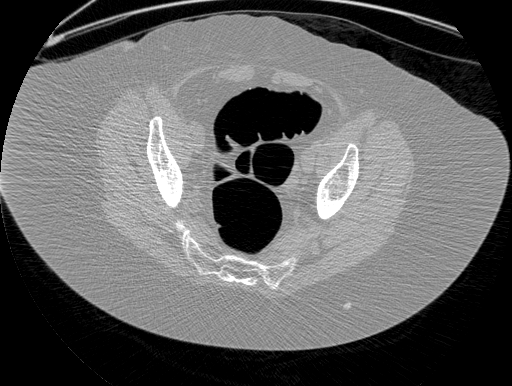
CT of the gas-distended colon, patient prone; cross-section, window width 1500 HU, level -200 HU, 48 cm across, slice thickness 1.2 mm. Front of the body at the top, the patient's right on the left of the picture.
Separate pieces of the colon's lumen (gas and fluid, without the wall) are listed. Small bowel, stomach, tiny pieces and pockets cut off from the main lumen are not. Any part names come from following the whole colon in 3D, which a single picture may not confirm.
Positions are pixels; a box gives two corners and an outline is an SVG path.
The slice lies about 10 cm below the iliac crests. 5 separate pieces of colon lumen.
1. Colon, across the midline: x1=213 y1=178 x2=281 y2=252; 5.6 cm wide; filled with gas.
2. Colon, near the midline: x1=214 y1=88 x2=320 y2=150; 4.1 cm wide; gas only.
3. Colon, near the midline: x1=214 y1=168 x2=229 y2=180; 0.8 cm wide; gas only.
4. Colon, near the midline: x1=236 y1=151 x2=249 y2=173; 1.1 cm wide; gas-filled, no fluid.
5. Colon, near the midline: x1=253 y1=144 x2=293 y2=185; 3.5 cm wide; filled with gas.